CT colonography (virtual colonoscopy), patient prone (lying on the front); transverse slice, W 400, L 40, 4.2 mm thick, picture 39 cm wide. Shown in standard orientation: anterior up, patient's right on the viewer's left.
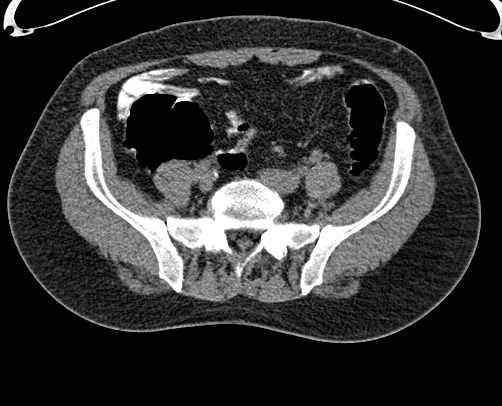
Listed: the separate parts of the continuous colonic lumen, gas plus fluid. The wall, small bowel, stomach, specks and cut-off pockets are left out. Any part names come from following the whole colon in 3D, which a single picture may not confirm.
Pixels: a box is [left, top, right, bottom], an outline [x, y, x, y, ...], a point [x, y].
Height: about 4 cm below the iliac crests. The open lumen of the colon shows in 2 places.
Cecum, on the patient's right, at [128, 91, 212, 169]: 4.0 cm wide, under 5% fluid, tagged (460 HU), up to 6 mm deep, fluid at [178, 95, 189, 102]. Junction of the sigmoid and descending colon, on the patient's left, at [347, 85, 383, 159]: 2.3 cm wide, no fluid.